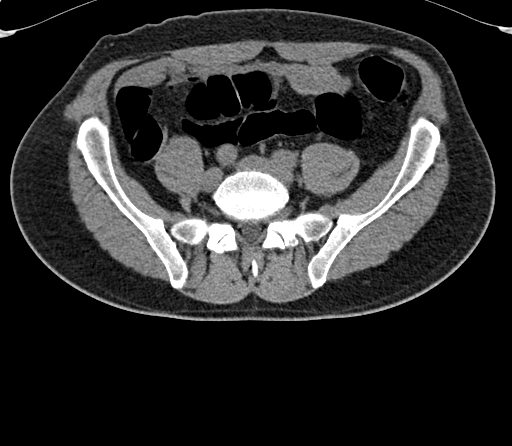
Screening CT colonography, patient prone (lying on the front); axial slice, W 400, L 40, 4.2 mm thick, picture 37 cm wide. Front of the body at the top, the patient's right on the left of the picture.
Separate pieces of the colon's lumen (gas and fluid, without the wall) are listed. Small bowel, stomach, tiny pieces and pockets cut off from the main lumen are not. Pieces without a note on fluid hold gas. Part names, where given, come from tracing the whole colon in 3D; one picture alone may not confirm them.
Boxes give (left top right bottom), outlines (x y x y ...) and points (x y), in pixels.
Level: about 4 cm below the iliac crests. The open lumen of the colon shows in 3 places.
| Part | Side | Place | Width |
| --- | --- | --- | --- |
| sigmoid colon | on the patient's right | (189 77 238 115) | 1.7 cm |
| sigmoid colon | near the midline | (235 73 269 105) | 1.9 cm |
| sigmoid colon near the descending colon | on the patient's left | (360 58 401 98) | 2.3 cm |